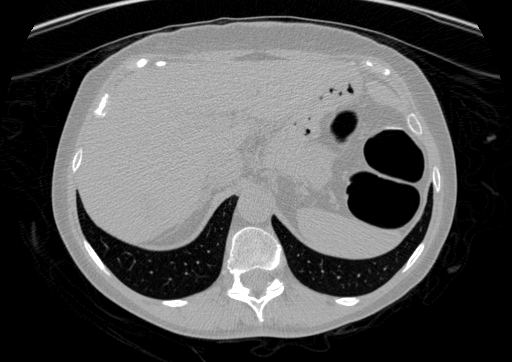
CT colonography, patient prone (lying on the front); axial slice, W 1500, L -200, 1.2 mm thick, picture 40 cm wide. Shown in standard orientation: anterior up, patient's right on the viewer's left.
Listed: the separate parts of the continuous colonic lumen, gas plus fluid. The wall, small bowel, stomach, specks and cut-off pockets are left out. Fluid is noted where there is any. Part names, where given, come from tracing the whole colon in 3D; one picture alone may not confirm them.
Boxes give (left top right bottom), outlines (x y x y ...) and points (x y), in pixels.
Height: about 16 cm above the iliac crests. 3 separate pieces of colon lumen.
Transverse colon, on the patient's left, at (332 112 355 138): 1.6 cm wide. Descending colon running into the left colic (splenic) flexure, on the patient's left, at (347 172 418 227): 3.6 cm wide. Left colic (splenic) flexure, on the patient's left, at (364 130 423 181): 3.4 cm wide.